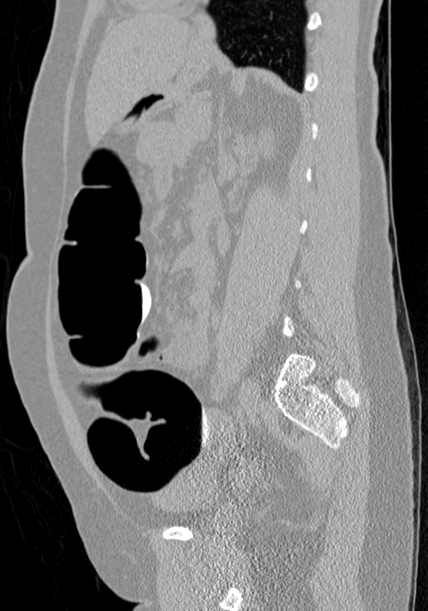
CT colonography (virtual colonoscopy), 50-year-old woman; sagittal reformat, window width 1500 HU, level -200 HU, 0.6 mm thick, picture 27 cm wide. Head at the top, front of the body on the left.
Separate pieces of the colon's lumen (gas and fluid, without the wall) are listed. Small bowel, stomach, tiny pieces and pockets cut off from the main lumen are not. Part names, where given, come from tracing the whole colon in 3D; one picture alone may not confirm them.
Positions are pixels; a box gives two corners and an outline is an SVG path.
Patient supine: fluid settles along the posterior wall.
The plane lies 3 cm left of the midline. The open lumen of the colon shows in 3 places.
| Part | Place | Width | Content |
| --- | --- | --- | --- |
| transverse colon near the hepatic flexure | x1=59 y1=149 x2=150 y2=365 | 4.9 cm | under 5% fluid, tagged bright, near 1440 HU, up to 8 mm deep, fluid at x1=139 y1=283 x2=150 y2=318 |
| sigmoid colon | x1=88 y1=370 x2=208 y2=491 | 2.9 cm | a little fluid, tagged bright, near 410 HU, up to 6 mm deep, fluid at x1=200 y1=409 x2=208 y2=445 |
| transverse colon | x1=140 y1=339 x2=155 y2=355 | 0.5 cm | gas-filled, no fluid |